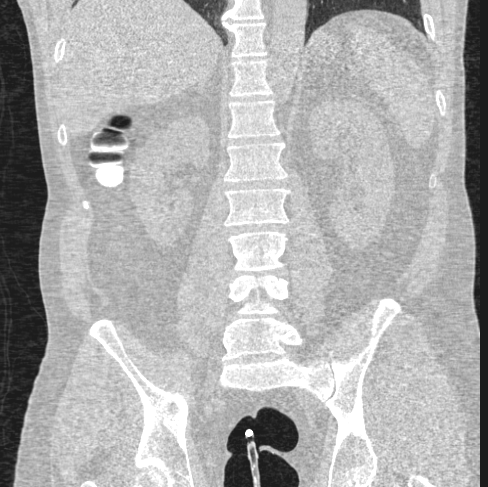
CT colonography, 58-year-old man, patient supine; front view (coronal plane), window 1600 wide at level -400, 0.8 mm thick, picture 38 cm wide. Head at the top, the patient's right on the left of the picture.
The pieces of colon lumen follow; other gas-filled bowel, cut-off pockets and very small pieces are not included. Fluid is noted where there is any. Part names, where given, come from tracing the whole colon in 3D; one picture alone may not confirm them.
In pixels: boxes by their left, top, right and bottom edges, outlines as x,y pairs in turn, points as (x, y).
3 separate pieces of colon lumen.
Right colic (hepatic) flexure running into the ascending colon, on the patient's right, at (l=91, t=129, r=126, b=186): 2.3 cm wide, both gas and fluid. Right colic (hepatic) flexure, on the patient's right, at (l=111, t=117, r=129, b=127): 0.9 cm wide. Rectum, near the midline, at (l=224, t=408, r=298, b=486): 2.7 cm wide, gas, with bright residue at its wall.